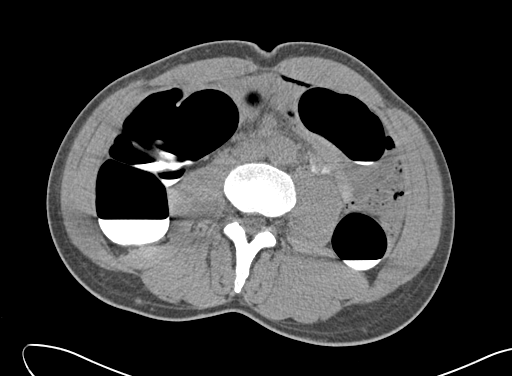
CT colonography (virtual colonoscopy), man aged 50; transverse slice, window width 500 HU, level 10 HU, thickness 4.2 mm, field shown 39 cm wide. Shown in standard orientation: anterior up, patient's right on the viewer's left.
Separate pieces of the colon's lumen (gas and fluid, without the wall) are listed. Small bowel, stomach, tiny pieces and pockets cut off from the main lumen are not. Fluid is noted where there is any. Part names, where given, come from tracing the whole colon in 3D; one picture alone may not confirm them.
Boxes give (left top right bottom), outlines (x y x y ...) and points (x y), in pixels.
Position: supine (face up), as the fluid layers on the posterior side.
Level: about 3 cm above the iliac crests. The open lumen of the colon shows in 6 places.
Cecum, on the patient's right, at (97 161 168 244): 5.3 cm wide, about 35% fluid, tagged (820 HU), up to 22 mm deep, fluid at (99 216 168 244). Stretch from the ascending colon to the cecum, on the patient's right, at outline (121 136 127 141 134 151 149 159 151 163 157 162 157 169 151 170 141 166 139 162 129 162 113 156 111 154 111 148 115 145 116 139): 1.4 cm wide, 20% of it is fluid, tagged bright, near 850 HU, up to 7 mm deep, fluid at (140 162 157 170). Ascending colon, on the patient's right, at outline (173 89 180 95 173 104 176 108 191 95 210 90 227 96 237 113 231 134 187 163 174 152 165 154 168 143 163 138 152 137 142 143 124 128 129 117 134 122 145 109 141 103 146 98): 4.3 cm wide, gas-filled; some tagged residue lies along the wall. Cecum-ascending junction, on the patient's right, at (161 172 181 178): 0.4 cm wide, gas, with bright residue at its wall. Sigmoid colon, on the patient's left, at outline (312 89 325 89 352 97 377 118 384 140 377 158 353 159 324 134 311 130 304 123 300 101): 3.6 cm wide, gas, with bright residue at its wall. Descending colon, on the patient's left, at (333 214 385 268): 3.8 cm wide, fluid fills about 15%, tagged bright, near 770 HU, up to 8 mm deep, fluid at (344 258 379 268).
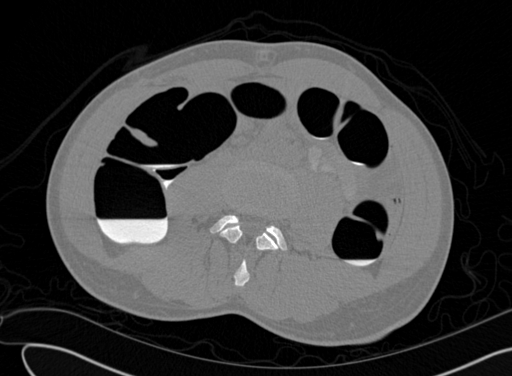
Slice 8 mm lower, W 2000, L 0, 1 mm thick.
7 separate pieces of colon lumen.
Cecum, on the patient's right, at (94 158 166 244): 5.2 cm wide, 30% of it is fluid, tagged bright, near 840 HU, up to 22 mm deep, fluid at (97 216 166 244). Ascending colon, on the patient's right, at outline (172 88 184 88 187 92 176 106 178 111 201 94 215 93 226 99 235 114 230 134 201 158 170 166 150 167 109 153 110 143 123 127 143 145 158 145 126 120 141 104): 4.0 cm wide, under 5% fluid, tagged (710 HU), up to 4 mm deep, fluid at (156 163 168 167). Cecum-ascending junction, on the patient's right, at (156 167 185 178): 0.7 cm wide, gas-filled; some tagged residue lies along the wall. Sigmoid colon, near the midline, at (231 83 284 117): 2.5 cm wide. Sigmoid colon, on the patient's left, at (298 88 338 136): 2.8 cm wide. Descending colon near the sigmoid colon, on the patient's left, at (332 201 387 265): 3.2 cm wide, fluid fills about 10%, tagged (660 HU), up to 6 mm deep, fluid at (344 258 375 265). Sigmoid colon, on the patient's left, at (338 102 387 166): 3.4 cm wide, gas, with bright residue at its wall.
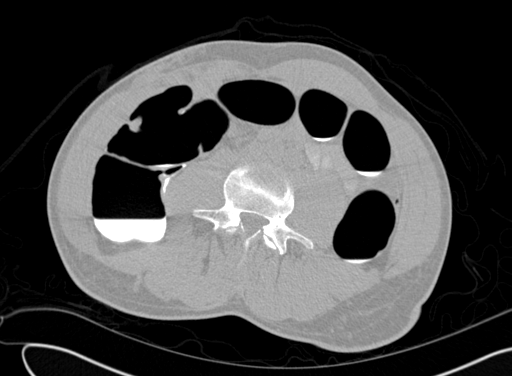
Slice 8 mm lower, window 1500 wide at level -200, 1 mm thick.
The open lumen of the colon shows in 6 places.
Cecum, on the patient's right, at (92 155 165 244): 5.2 cm wide, 30% of it is fluid, tagged bright, near 820 HU, up to 22 mm deep, fluid at (94 216 165 244). Cecum-ascending junction, on the patient's right, at outline (177 86 186 86 191 92 190 100 177 109 178 115 207 100 226 115 226 129 210 149 204 151 200 142 194 157 167 166 141 163 108 150 109 142 124 125 133 133 141 130 142 116 130 118 143 102): 3.9 cm wide. Sigmoid colon, near the midline, at (218 80 294 124): 3.2 cm wide. Sigmoid colon, on the patient's left, at (299 90 346 136): 3.2 cm wide, gas-filled; some tagged residue lies along the wall. Descending colon near the sigmoid colon, on the patient's left, at (333 191 394 263): 3.7 cm wide, 5% of it is fluid, tagged (450 HU), up to 5 mm deep, fluid at (345 258 368 263). Sigmoid colon, on the patient's left, at (343 111 389 176): 3.4 cm wide, about 5% fluid, tagged bright, near 630 HU, up to 5 mm deep, fluid at (356 170 382 176).